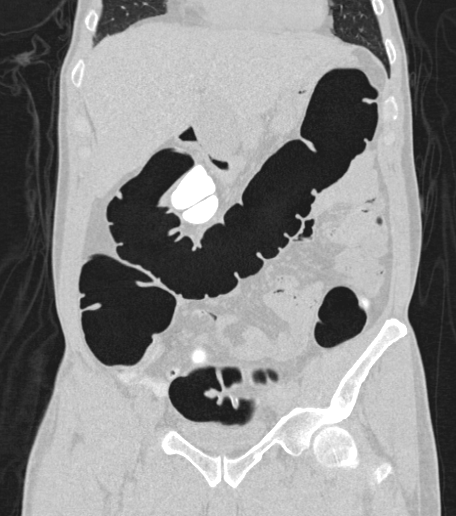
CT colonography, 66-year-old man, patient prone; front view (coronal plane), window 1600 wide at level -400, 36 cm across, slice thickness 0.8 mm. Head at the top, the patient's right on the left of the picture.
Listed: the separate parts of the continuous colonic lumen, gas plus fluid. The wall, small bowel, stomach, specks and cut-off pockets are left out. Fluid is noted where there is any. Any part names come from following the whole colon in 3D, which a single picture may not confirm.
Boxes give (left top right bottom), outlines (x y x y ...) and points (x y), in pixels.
6 separate pieces of colon lumen.
| Part | Side | Place | Width | Content |
| --- | --- | --- | --- | --- |
| cecum | on the patient's right | (79 255 175 364) | 4.8 cm | gas |
| transverse colon near the left colic (splenic) flexure | across the midline | outline (333 70 358 70 376 91 374 98 361 98 376 104 373 134 362 139 362 151 340 177 319 191 311 188 308 213 294 215 298 229 282 233 287 243 272 257 255 252 262 261 257 271 241 277 235 270 236 284 225 293 187 298 119 255 117 247 124 243 113 237 107 208 115 197 123 198 121 187 155 154 170 148 193 162 155 206 179 220 166 231 168 237 179 232 174 243 187 237 192 252 201 249 204 233 224 225 227 211 244 204 250 181 281 147 300 140 317 152 301 127 318 82) | 4.9 cm | gas |
| sigmoid colon | near the midline | outline (210 368 214 369 220 390 210 386 203 391 203 395 210 399 216 397 215 403 219 406 226 398 236 411 240 406 240 400 249 402 249 415 243 423 191 420 173 404 169 388 175 379) | 2.5 cm | gas |
| transverse colon | on the patient's right | (172 166 216 223) | 3.0 cm | fluid-filled, almost no gas, contrast-tagged, about 960 HU |
| sigmoid colon | near the midline | (222 369 240 386) | 1.1 cm | gas |
| junction of the sigmoid and descending colon | on the patient's left | (315 287 365 346) | 3.2 cm | gas |